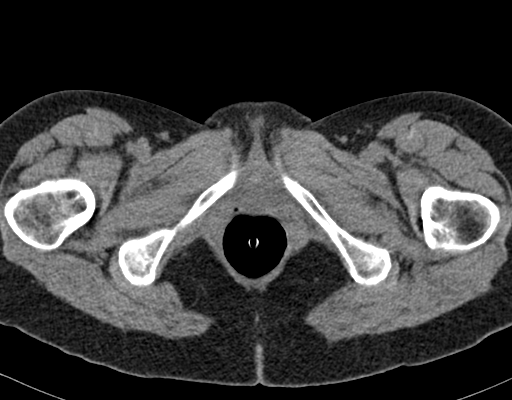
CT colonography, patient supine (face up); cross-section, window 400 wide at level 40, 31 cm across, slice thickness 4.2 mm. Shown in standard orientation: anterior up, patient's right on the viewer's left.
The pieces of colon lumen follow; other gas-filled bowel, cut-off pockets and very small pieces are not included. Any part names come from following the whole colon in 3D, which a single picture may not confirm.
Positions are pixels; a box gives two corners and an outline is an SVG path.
Height: about 18 cm below the iliac crests. Colon lumen: one piece.
1. Rectum, near the midline: x1=224 y1=218 x2=284 y2=274; 3.2 cm wide; gas only.